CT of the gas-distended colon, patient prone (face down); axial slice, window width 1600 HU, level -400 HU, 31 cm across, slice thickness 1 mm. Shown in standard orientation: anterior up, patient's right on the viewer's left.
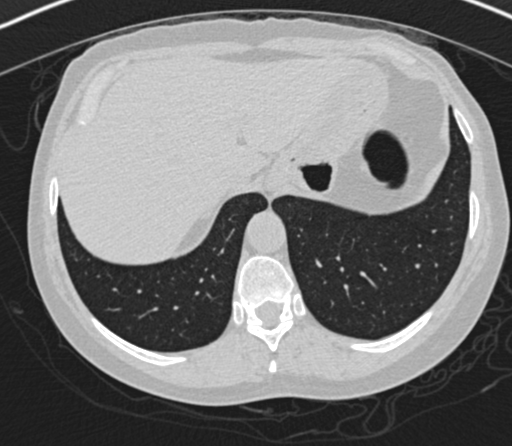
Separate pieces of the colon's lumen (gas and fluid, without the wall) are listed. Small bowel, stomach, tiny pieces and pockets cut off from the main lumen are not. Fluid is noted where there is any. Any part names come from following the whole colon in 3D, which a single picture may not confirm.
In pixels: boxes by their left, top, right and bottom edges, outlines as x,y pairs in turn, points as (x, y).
The slice lies about 16 cm above the iliac crests. One piece of colon lumen.
Splenic flexure, on the patient's left, at (l=364, t=132, r=406, b=187): 2.2 cm wide.